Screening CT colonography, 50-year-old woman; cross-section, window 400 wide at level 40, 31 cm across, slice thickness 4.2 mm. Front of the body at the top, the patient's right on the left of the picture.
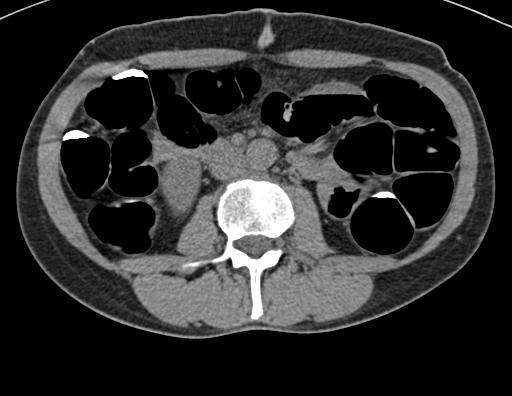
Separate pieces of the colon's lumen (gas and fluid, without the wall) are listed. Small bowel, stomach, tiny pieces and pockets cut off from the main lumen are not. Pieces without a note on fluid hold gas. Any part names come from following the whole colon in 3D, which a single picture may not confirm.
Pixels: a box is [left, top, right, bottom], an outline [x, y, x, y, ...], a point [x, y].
Patient prone (lying on the front): fluid settles along the front wall.
Height: about 5 cm above the iliac crests. The open lumen of the colon shows in 5 places.
| Part | Side | Place | Width | Content |
| --- | --- | --- | --- | --- |
| transverse colon | on the patient's right | [62, 130, 108, 185] | 2.3 cm | 10% of it is fluid, tagged bright, near 2720 HU, up to 7 mm deep, fluid at [63, 130, 87, 141] |
| transverse colon | on the patient's right | [86, 70, 150, 126] | 2.7 cm | about 10% fluid, tagged (1890 HU), up to 6 mm deep, fluid at [113, 70, 145, 79] |
| ascending colon | on the patient's right | outline [137, 203, 143, 204, 149, 208, 152, 214, 151, 223, 148, 225, 143, 224, 141, 231, 138, 234, 125, 241, 113, 241, 113, 212, 118, 210, 141, 225, 141, 221, 128, 206] | 1.4 cm | gas |
| transverse colon | on the patient's right | [151, 73, 169, 102] | 0.9 cm | gas |
| descending colon | on the patient's left | [353, 192, 411, 252] | 3.0 cm | 5% of it is fluid, tagged (1310 HU), up to 5 mm deep, fluid at [373, 192, 394, 199] |